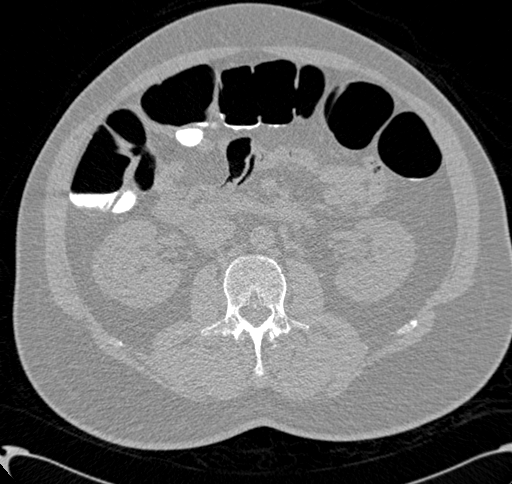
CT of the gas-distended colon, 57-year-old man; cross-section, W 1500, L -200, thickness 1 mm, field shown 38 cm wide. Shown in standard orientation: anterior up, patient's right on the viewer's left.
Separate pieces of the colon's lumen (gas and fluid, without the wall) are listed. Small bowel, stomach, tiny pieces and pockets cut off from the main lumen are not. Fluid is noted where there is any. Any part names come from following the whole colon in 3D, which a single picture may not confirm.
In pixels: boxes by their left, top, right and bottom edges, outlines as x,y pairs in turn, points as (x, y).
Patient supine (lying on the back): fluid settles along the posterior wall.
The slice lies about 6 cm above the top of the iliac crests. The open lumen of the colon shows in 7 places.
1. Loop of colon, on the patient's right: outline (100,126,110,134,116,146,113,151,129,159,118,187,119,211,116,201,109,207,101,208,77,205,71,199,71,187,77,168); 3.5 cm wide; fluid fills about 25%, contrast-tagged, about 920 HU, up to 15 mm deep, fluid at (l=71, t=189, r=120, b=208).
2. Loop of colon, on the patient's right: outline (122,109,130,111,141,123,144,131,145,139,143,144,139,146,141,149,137,154,134,154,132,151,133,148,137,146,133,142,125,139,106,122,109,115); 1.9 cm wide.
3. Loop of colon, on the patient's right: (l=135, t=153, r=153, b=189); 1.4 cm wide.
4. Loop of colon, on the patient's right: outline (199,65,207,65,211,69,213,88,211,100,203,111,203,122,207,124,200,130,200,141,193,144,191,121,175,125,152,119,143,108,141,99,152,86,160,85,168,78); 3.6 cm wide; 5% of it is fluid, tagged bright, near 1060 HU, up to 18 mm deep, fluid at (l=192, t=121, r=207, b=144).
5. Loop of colon, near the midline: (l=219, t=60, r=324, b=129); 4.1 cm wide; a little fluid, tagged bright, near 550 HU, fluid at (l=226, t=122, r=268, b=129).
6. Loop of colon, on the patient's left: (l=325, t=82, r=393, b=148); 3.7 cm wide.
7. Loop of colon, on the patient's left: (l=378, t=112, r=441, b=177); 4.0 cm wide.
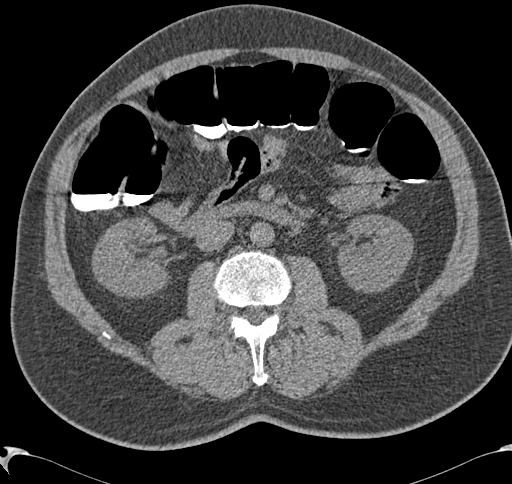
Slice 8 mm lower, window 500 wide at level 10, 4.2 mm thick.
5 separate pieces of colon lumen.
1. Loop of colon, on the patient's right: (l=73, t=106, r=160, b=210); 3.7 cm wide; fluid fills about 15%, contrast-tagged, about 990 HU, up to 15 mm deep, fluid at (l=73, t=191, r=118, b=210) and (l=125, t=192, r=151, b=204).
2. Loop of colon, on the patient's right: outline (162,84,164,85,164,96,167,102,166,106,169,116,166,116,160,111,156,100,156,89); 0.7 cm wide.
3. Loop of colon, across the midline: (l=169, t=61, r=328, b=138); 4.5 cm wide; about 10% fluid, tagged (1020 HU), fluid at outline (223,120,228,120,228,122,233,125,242,126,252,125,255,122,261,122,264,124,246,129,226,130,220,136,213,138,203,135,198,132,193,126,189,125,189,123,194,121,197,121,201,125,217,125,220,124), (l=283, t=121, r=309, b=129) and (l=267, t=124, r=280, b=128).
4. Loop of colon, on the patient's left: (l=331, t=84, r=392, b=148); 3.5 cm wide; gas, with bright residue at its wall.
5. Loop of colon, on the patient's left: (l=379, t=115, r=438, b=178); 4.0 cm wide; gas, with bright residue at its wall.
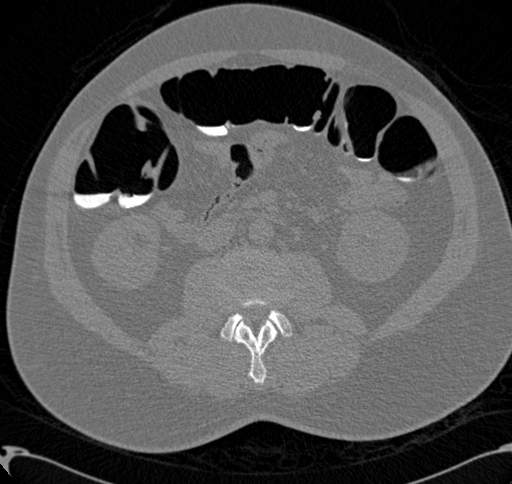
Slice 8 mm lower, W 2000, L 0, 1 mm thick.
5 separate pieces of colon lumen.
1. Loop of colon, on the patient's right: outline (121,105,129,107,134,127,141,132,153,123,138,108,148,109,156,116,175,151,176,172,168,186,161,189,159,178,170,148,167,145,153,166,149,158,140,169,140,178,152,181,150,196,143,203,124,207,112,195,96,207,81,207,75,201,76,175,86,161,94,179,99,179,91,147,106,116); 4.0 cm wide; 15% of it is fluid, tagged (1020 HU), up to 16 mm deep, fluid at (l=75, t=188, r=150, b=208).
2. Loop of colon, across the midline: (l=161, t=65, r=338, b=135); 4.1 cm wide; fluid fills about 5%, contrast-tagged, about 1090 HU, up to 12 mm deep, fluid at (l=197, t=120, r=238, b=135) and (l=293, t=123, r=310, b=130).
3. Loop of colon, on the patient's left: (l=328, t=119, r=338, b=144); 0.7 cm wide.
4. Loop of colon, on the patient's left: (l=345, t=85, r=395, b=161); 3.2 cm wide; under 5% fluid, tagged (850 HU), up to 4 mm deep, fluid at (l=357, t=156, r=367, b=161).
5. Loop of colon, on the patient's left: (l=378, t=116, r=436, b=172); 3.4 cm wide.